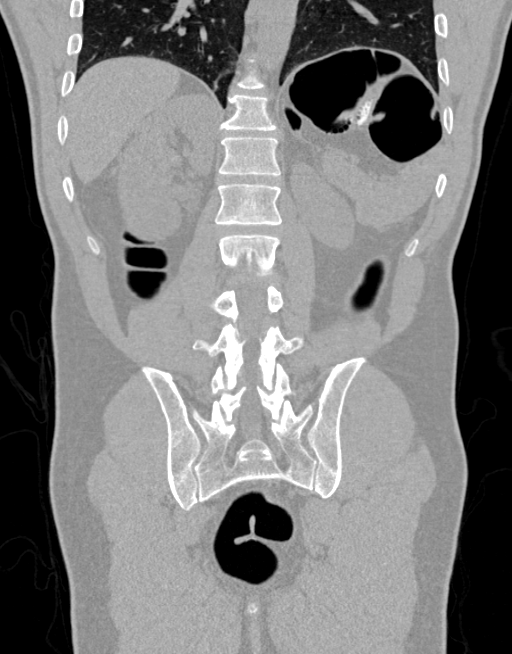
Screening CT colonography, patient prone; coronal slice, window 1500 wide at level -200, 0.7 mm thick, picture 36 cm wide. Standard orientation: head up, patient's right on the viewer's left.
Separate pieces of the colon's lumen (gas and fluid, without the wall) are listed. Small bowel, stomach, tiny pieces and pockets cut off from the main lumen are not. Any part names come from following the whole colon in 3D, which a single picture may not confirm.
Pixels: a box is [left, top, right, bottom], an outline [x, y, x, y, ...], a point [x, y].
6 separate pieces of colon lumen.
Loop of colon, on the patient's right, at [127, 248, 165, 267]: 1.4 cm wide, filled with gas. Loop of colon, on the patient's right, at [129, 272, 164, 297]: 1.6 cm wide, gas only. Loop of colon, near the midline, at outline [249, 494, 259, 494, 267, 503, 280, 507, 291, 522, 287, 539, 267, 538, 256, 534, 256, 516, 252, 513, 248, 518, 249, 532, 233, 538, 235, 545, 258, 541, 274, 555, 275, 568, 258, 582, 223, 570, 215, 552, 217, 533, 229, 508, 237, 499]: 2.7 cm wide, filled with gas. Loop of colon, on the patient's left, at outline [357, 50, 369, 50, 375, 61, 376, 51, 386, 53, 397, 58, 399, 65, 389, 73, 380, 74, 377, 70, 374, 80, 365, 81, 362, 95, 354, 105, 342, 109, 334, 118, 333, 124, 347, 125, 346, 129, 324, 130, 295, 106, 290, 86, 296, 74, 306, 66, 340, 52]: 3.9 cm wide, gas only. Loop of colon, on the patient's left, at outline [375, 265, 379, 266, 380, 275, 374, 294, 367, 305, 357, 306, 355, 303, 355, 297, 357, 295, 357, 292, 365, 282, 369, 268]: 1.1 cm wide, gas-filled, no fluid. Loop of colon, on the patient's left, at [369, 76, 440, 161]: 3.7 cm wide, filled with gas.